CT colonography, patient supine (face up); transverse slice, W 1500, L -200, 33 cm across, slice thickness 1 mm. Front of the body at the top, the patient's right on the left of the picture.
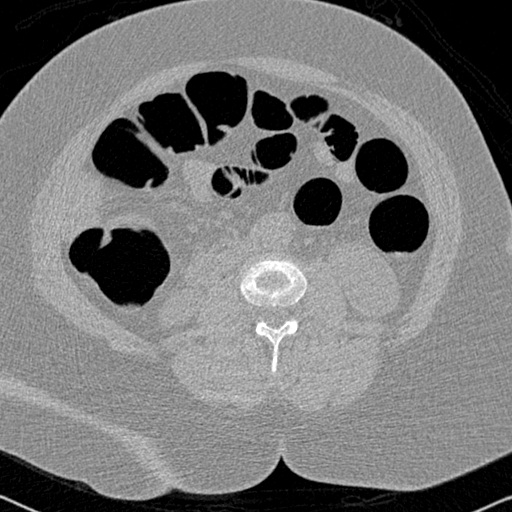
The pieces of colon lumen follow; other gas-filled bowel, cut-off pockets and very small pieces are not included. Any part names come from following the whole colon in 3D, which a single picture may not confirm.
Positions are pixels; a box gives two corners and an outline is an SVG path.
Height: about 5 cm above the top of the iliac crests. Colon lumen: 7 pieces.
1. Loop of colon, on the patient's right: x1=69 y1=229 x2=169 y2=304; 4.1 cm wide; no fluid.
2. Loop of colon, on the patient's right: outline M117 119H126L133 124L137 130L124 129L132 133L167 169L166 177L157 185H152L154 178L150 177L142 186H132L97 168L93 150L102 133Z; 3.0 cm wide; gas-filled, no fluid.
3. Loop of colon, on the patient's right: x1=139 y1=94 x2=203 y2=152; 2.9 cm wide; gas-filled, no fluid.
4. Loop of colon, on the patient's right: outline M209 72H223L233 78L238 76L245 81L246 89L245 110L241 119L233 126L227 123L217 124L215 128L223 134L211 144L207 123L186 91L187 83L192 77Z; 3.1 cm wide; gas only.
5. Loop of colon, on the patient's left: x1=294 y1=178 x2=341 y2=224; 2.8 cm wide; gas only.
6. Loop of colon, on the patient's left: x1=356 y1=139 x2=407 y2=192; 3.1 cm wide; gas only.
7. Loop of colon, on the patient's left: x1=369 y1=195 x2=428 y2=251; 3.4 cm wide; filled with gas.
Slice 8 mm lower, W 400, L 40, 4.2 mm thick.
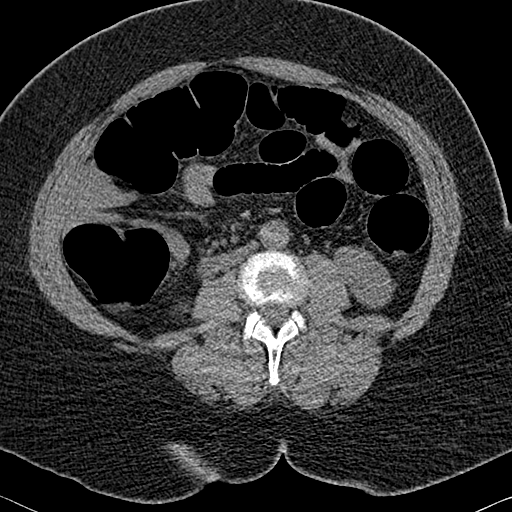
Colon lumen: 5 pieces.
1. Loop of colon, on the patient's right: x1=64 y1=226 x2=168 y2=301; 3.3 cm wide; gas only.
2. Loop of colon, on the patient's right: outline M218 72L237 75L245 83L242 108L231 125L232 135L225 147L210 154L201 153L196 146L193 154L180 157L172 149L174 177L169 186L159 191L140 189L131 179L101 165L96 151L113 123L121 120L137 134L129 111L175 89L183 93L185 88L201 113L203 107L192 86L199 75Z; 3.5 cm wide; no fluid.
3. Loop of colon, on the patient's left: x1=297 y1=179 x2=344 y2=225; 2.6 cm wide; filled with gas.
4. Loop of colon, on the patient's left: x1=353 y1=141 x2=406 y2=193; 3.0 cm wide; filled with gas.
5. Loop of colon, on the patient's left: x1=369 y1=195 x2=427 y2=250; 3.2 cm wide; gas-filled, no fluid.
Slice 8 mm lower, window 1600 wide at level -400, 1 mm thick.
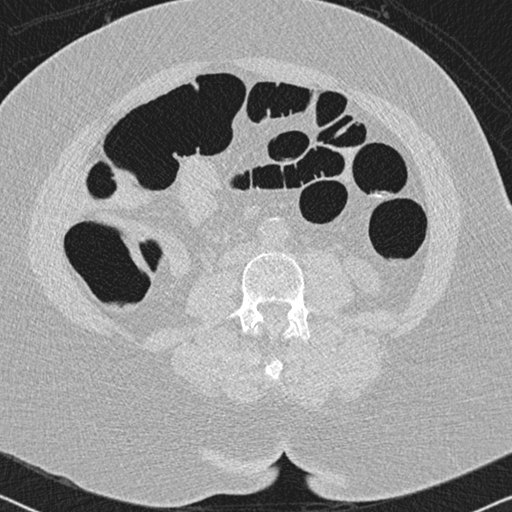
The open lumen of the colon shows in 6 places.
1. Loop of colon, on the patient's right: outline M83 222L118 232L129 257L148 278L149 285L141 299L103 301L72 265L65 250V236L72 227Z; 3.4 cm wide; filled with gas.
2. Loop of colon, on the patient's right: outline M207 74L232 75L245 89L241 105L231 119L228 144L213 154H201L198 145L188 155L173 151L171 156L178 163L174 179L164 188L145 187L133 171L119 167L107 155V135L132 110L176 88L189 84L197 92L200 86L196 78Z; 3.9 cm wide; gas-filled, no fluid.
3. Loop of colon, on the patient's right: outline M148 241L155 243L161 252L156 262L154 270L151 269L140 247V244L146 245Z; 1.1 cm wide; no fluid.
4. Loop of colon, on the patient's left: x1=300 y1=181 x2=346 y2=223; 2.5 cm wide; no fluid.
5. Loop of colon, on the patient's left: x1=353 y1=143 x2=406 y2=193; 2.9 cm wide; filled with gas.
6. Loop of colon, on the patient's left: x1=369 y1=199 x2=426 y2=257; 3.5 cm wide; gas only.